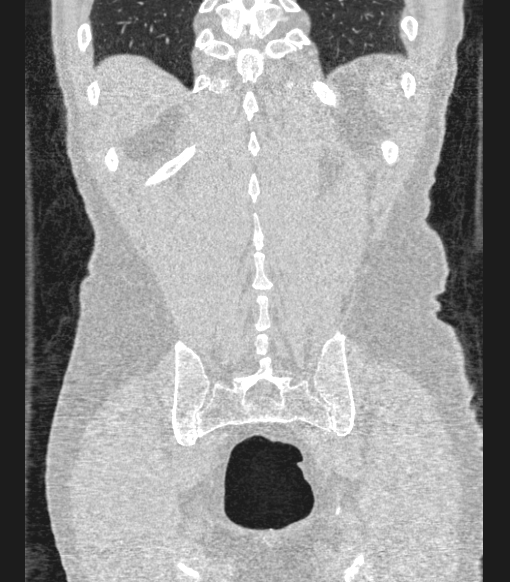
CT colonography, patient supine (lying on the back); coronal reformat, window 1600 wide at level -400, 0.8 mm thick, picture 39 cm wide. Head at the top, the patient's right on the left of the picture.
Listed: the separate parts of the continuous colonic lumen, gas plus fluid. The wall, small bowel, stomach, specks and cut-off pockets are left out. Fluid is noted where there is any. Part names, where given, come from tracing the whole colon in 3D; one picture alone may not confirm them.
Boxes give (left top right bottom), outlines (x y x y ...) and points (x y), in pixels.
One piece of colon lumen.
Rectum, near the midline, at (225 436 313 528): 6.0 cm wide.